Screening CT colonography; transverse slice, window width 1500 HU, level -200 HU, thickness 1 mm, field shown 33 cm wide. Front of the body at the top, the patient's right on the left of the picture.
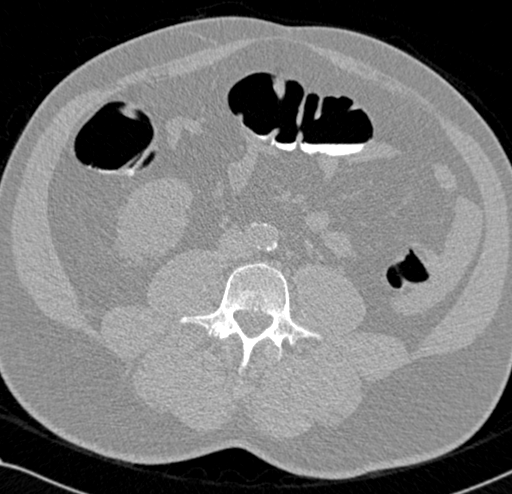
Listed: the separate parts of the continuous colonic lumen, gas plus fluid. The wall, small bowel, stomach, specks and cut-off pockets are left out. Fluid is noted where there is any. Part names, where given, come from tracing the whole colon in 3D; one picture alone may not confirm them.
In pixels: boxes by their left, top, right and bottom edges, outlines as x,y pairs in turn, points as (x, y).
The fluid lies against the posterior wall of the bowel, so the patient is supine.
The slice lies about 2 cm above the top of the iliac crests. 4 separate pieces of colon lumen.
1. Ascending colon, on the patient's right: outline (117,102,123,103,117,110,129,119,138,120,138,112,146,116,152,135,144,148,118,167,117,173,103,173,92,162,84,163,77,157,75,142,83,126,97,112,105,105); 3.5 cm wide; a little fluid, contrast-tagged, about 220 HU, up to 4 mm deep, fluid at (l=99, t=168, r=119, b=173).
2. Transverse colon, near the midline: outline (260,73,270,75,271,86,278,100,284,98,288,81,296,82,302,89,295,115,297,131,294,140,298,144,289,150,274,144,280,132,279,127,267,133,257,133,244,123,243,113,234,113,229,105,231,89,242,79); 2.5 cm wide; about 5% fluid, tagged bright, near 710 HU, up to 7 mm deep, fluid at (l=274, t=140, r=298, b=150).
3. Transverse colon, on the patient's left: (l=299, t=94, r=371, b=155); 2.9 cm wide; about 20% fluid, contrast-tagged, about 700 HU, up to 10 mm deep, fluid at (l=301, t=141, r=367, b=155).
4. Descending colon, on the patient's left: outline (410,250,424,268,427,277,423,280,413,281,398,273,396,275,399,277,400,285,398,287,393,286,387,277,388,270,390,268,394,268,398,272,398,265,406,259,406,257,410,254); 1.3 cm wide.
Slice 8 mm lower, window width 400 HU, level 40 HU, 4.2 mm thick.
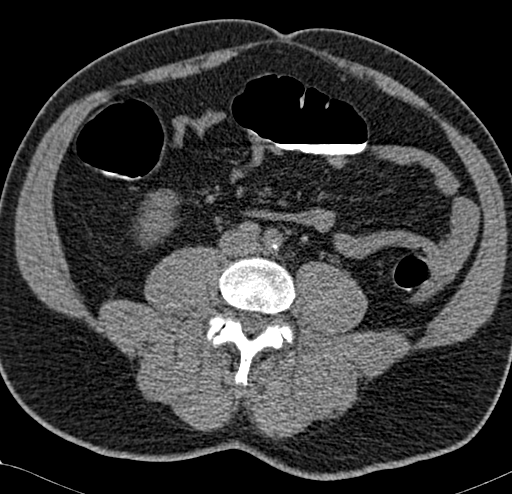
Colon lumen: 3 pieces.
1. Ascending colon, on the patient's right: (l=78, t=102, r=161, b=179); 4.1 cm wide; a little fluid, contrast-tagged, about 220 HU, fluid at (l=104, t=169, r=131, b=178).
2. Transverse colon, on the patient's left: outline (272,76,276,80,289,78,301,85,297,97,297,109,301,112,309,89,326,97,321,106,324,111,333,101,348,107,363,123,363,147,351,153,282,147,240,123,233,111,235,100,243,97,253,82); 3.5 cm wide; 10% of it is fluid, tagged (720 HU), up to 8 mm deep, fluid at (l=276, t=141, r=364, b=153).
3. Descending colon, on the patient's left: (l=396, t=261, r=424, b=285); 1.4 cm wide.
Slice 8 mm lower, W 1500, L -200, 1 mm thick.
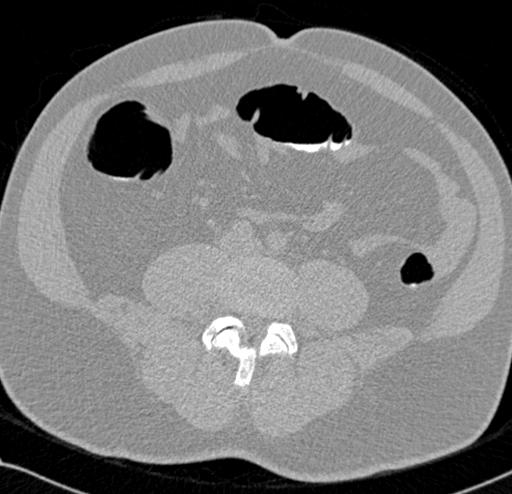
Colon lumen: 3 pieces.
1. Ascending colon, on the patient's right: (l=88, t=102, r=171, b=180); 4.0 cm wide; a little fluid, contrast-tagged, about 230 HU, up to 4 mm deep, fluid at (l=112, t=175, r=129, b=180).
2. Transverse colon, on the patient's left: outline (276,85,296,87,295,92,302,101,312,93,326,102,350,127,349,142,336,149,326,146,308,151,280,144,259,133,254,125,260,117,260,109,257,107,250,119,244,119,237,106,249,92); 3.2 cm wide; 10% of it is fluid, tagged (680 HU), fluid at (l=284, t=138, r=349, b=151).
3. Descending colon, on the patient's left: (l=401, t=253, r=432, b=282); 1.6 cm wide.